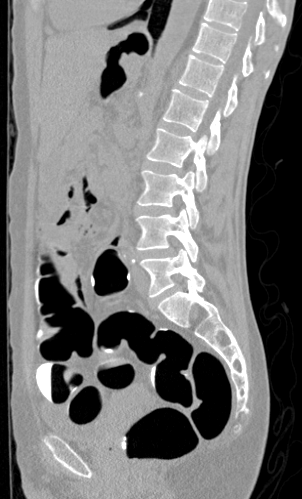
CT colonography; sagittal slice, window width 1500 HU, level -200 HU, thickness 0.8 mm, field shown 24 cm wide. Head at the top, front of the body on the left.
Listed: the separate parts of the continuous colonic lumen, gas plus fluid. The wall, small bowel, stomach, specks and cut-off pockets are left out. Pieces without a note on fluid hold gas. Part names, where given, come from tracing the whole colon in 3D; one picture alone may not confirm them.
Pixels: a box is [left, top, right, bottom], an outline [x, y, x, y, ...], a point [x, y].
Position: prone (lying on the front), as the fluid layers on the anterior side.
The plane lies 1 cm left of the midline. Colon lumen: 10 pieces.
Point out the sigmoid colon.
[37, 364, 68, 402], 2.0 cm wide, fluid fills about 45%, tagged (1210 HU), up to 13 mm deep, fluid at [37, 364, 53, 401]; [70, 375, 81, 384], 0.7 cm wide; [70, 386, 100, 423], 2.2 cm wide; [92, 249, 127, 295], 2.5 cm wide, gas-filled; some tagged residue lies along the wall; outline [120, 311, 138, 314, 150, 322, 154, 327, 150, 339, 158, 331, 169, 330, 190, 344, 192, 351, 187, 367, 179, 370, 190, 385, 189, 406, 165, 400, 157, 391, 156, 371, 167, 357, 164, 353, 160, 353, 154, 362, 147, 363, 123, 337, 114, 346, 98, 345, 100, 324], 2.3 cm wide, gas, with bright residue at its wall; [98, 364, 133, 388], 1.7 cm wide.
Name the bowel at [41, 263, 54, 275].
Transverse colon, 0.9 cm wide.
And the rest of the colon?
Transverse colon, outline [53, 276, 57, 277, 72, 297, 74, 302, 70, 306, 82, 309, 93, 323, 92, 350, 89, 356, 80, 356, 75, 349, 66, 360, 48, 360, 41, 354, 41, 344, 62, 328, 52, 326, 46, 320, 55, 314, 42, 314, 41, 307, 44, 303, 35, 292, 37, 280], 2.5 cm wide, under 5% fluid, contrast-tagged, about 640 HU, up to 4 mm deep, fluid at [35, 280, 39, 297].
Rectum, [126, 408, 197, 458], 3.9 cm wide, gas-filled; some tagged residue lies along the wall.
Rectosigmoid region, [192, 352, 230, 439], 2.6 cm wide.